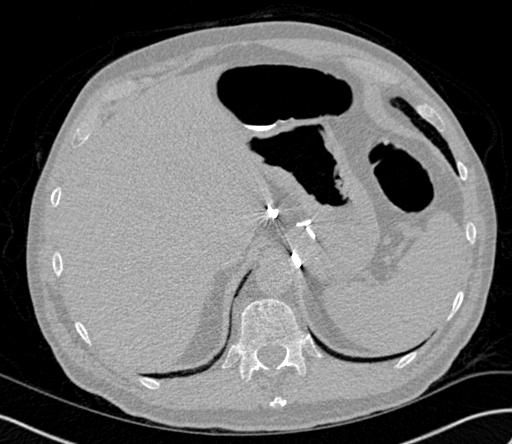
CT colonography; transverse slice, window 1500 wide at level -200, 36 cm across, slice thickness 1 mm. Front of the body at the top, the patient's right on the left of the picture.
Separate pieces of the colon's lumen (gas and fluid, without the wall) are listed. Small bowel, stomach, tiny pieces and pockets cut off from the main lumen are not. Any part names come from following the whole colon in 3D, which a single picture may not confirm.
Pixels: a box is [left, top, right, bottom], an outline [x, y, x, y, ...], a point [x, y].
Position: supine, as the fluid layers on the posterior side.
The slice lies about 15 cm above the top of the iliac crests. Colon lumen: 2 pieces.
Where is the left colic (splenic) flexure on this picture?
On the patient's left, outline [379, 144, 390, 144, 394, 150, 404, 151, 425, 171, 432, 187, 432, 197, 420, 210, 407, 211, 395, 204, 385, 193, 374, 173, 381, 160, 371, 162, 369, 157], 3.1 cm wide, gas only.
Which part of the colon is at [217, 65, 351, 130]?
Transverse colon, 4.2 cm wide, a little fluid, contrast-tagged, about 930 HU, up to 6 mm deep, fluid at [244, 123, 274, 130].
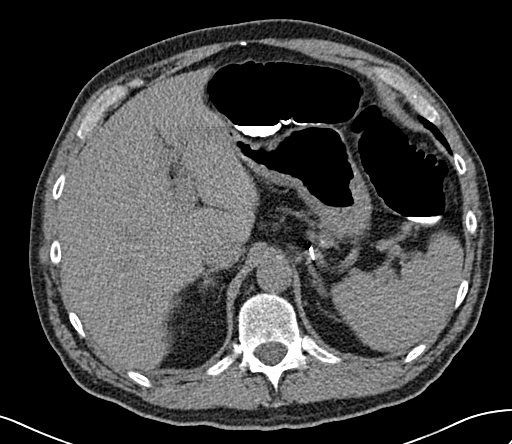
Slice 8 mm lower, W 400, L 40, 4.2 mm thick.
Colon lumen: 3 pieces.
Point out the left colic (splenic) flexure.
On the patient's left, outline [385, 122, 404, 137, 413, 153, 422, 153, 423, 161, 428, 156, 434, 157, 430, 167, 440, 174, 442, 196, 436, 219, 420, 221, 406, 217, 386, 201, 372, 181, 363, 163, 360, 140], 3.9 cm wide, about 5% fluid, tagged bright, near 560 HU, up to 6 mm deep, fluid at [406, 213, 438, 221].
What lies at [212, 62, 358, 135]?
Transverse colon, 4.7 cm wide, about 5% fluid, contrast-tagged, about 1190 HU, fluid at [235, 117, 292, 135].
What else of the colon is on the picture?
Transverse colon near the left colic (splenic) flexure, on the patient's left, outline [369, 108, 373, 108, 375, 110, 375, 118, 361, 129, 357, 130, 354, 127, 356, 119, 362, 112], 0.9 cm wide, gas-filled, no fluid.
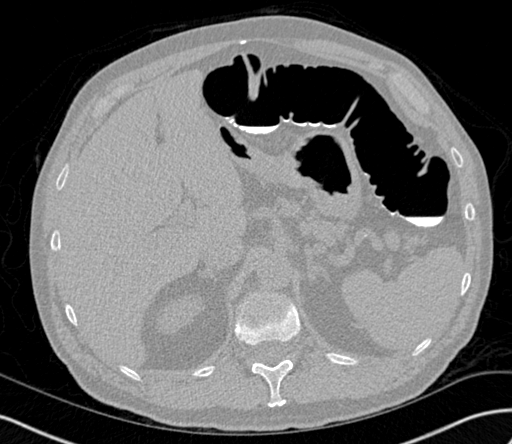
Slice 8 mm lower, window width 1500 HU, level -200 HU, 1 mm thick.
The open lumen of the colon shows in 2 places.
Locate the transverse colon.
Left colic (splenic) flexure running into the transverse colon, across the midline, outline [238, 56, 251, 102, 259, 96, 262, 77, 268, 85, 268, 69, 275, 73, 281, 65, 336, 67, 360, 76, 411, 135, 405, 146, 417, 146, 414, 156, 424, 153, 416, 176, 427, 173, 433, 157, 445, 163, 449, 176, 441, 219, 416, 224, 376, 193, 351, 135, 360, 117, 346, 126, 358, 95, 333, 127, 295, 124, 290, 110, 287, 118, 278, 116, 274, 129, 249, 132, 234, 124, 235, 113, 215, 111, 204, 96, 204, 81], 4.0 cm wide, fluid fills about 5%, tagged (1070 HU), up to 8 mm deep, fluid at [300, 121, 329, 126], [236, 124, 277, 132] and [403, 215, 442, 225]; near the midline, [248, 55, 259, 72], 0.6 cm wide, gas only.